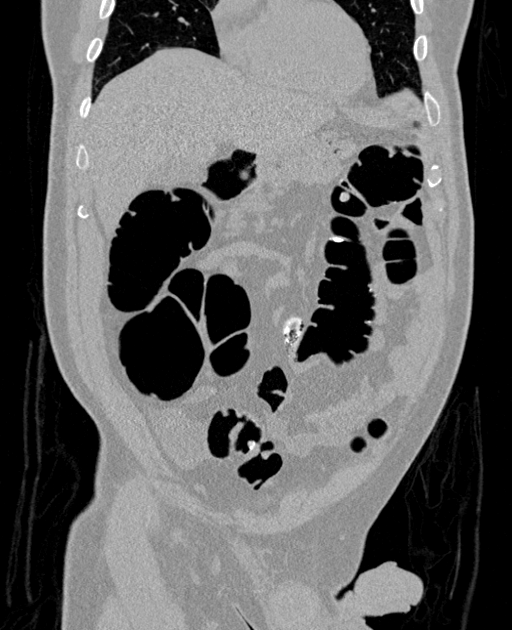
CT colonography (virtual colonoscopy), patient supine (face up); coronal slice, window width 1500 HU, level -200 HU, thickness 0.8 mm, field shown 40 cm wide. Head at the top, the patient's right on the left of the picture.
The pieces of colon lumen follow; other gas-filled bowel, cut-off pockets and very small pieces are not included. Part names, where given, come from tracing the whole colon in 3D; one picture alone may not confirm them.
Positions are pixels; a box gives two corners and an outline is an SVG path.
Colon lumen: 15 pieces.
Hepatic flexure running into the ascending colon, on the patient's right, at outline M177 188L202 198L209 236L198 249L191 241L187 243L189 253L179 256L177 265L143 308L119 309L111 301L108 286L113 284L109 281L110 251L118 236L116 229L121 227L120 220L126 212L134 216L137 212L129 206L149 191L168 193L171 202H178L181 198L174 194Z: 5.1 cm wide, no fluid. Ascending colon near the cecum, on the patient's right, at x1=120 y1=296 x2=203 y2=400: 6.2 cm wide, gas only. Cecum near the ascending colon, on the patient's right, at outline M186 268L198 270L202 276V294L198 311V320L186 304L168 288L174 276Z: 2.3 cm wide, no fluid. Cecum, near the midline, at x1=205 y1=275 x2=250 y2=343: 3.5 cm wide, gas only. Sigmoid colon, on the patient's right, at outline M229 410H233L234 415L238 419L243 417L245 421L238 420L229 429L227 433V454L224 456H216L211 452L209 447V427L214 416L218 412H220L223 417H226L230 414Z: 1.5 cm wide, gas only. Cecum, near the midline, at x1=210 y1=333 x2=248 y2=375: 2.4 cm wide, gas only. Sigmoid colon, near the midline, at outline M248 421L251 422L258 429L259 437L257 441L251 438L248 439L246 442V446L248 449L246 452H244L242 449H236L237 440L239 437L238 435Z: 1.1 cm wide, gas, with bright residue at its wall. Sigmoid colon, near the midline, at outline M259 454L262 460H267L272 454H277L280 457L281 464L276 472L262 481L258 488L255 489V487L262 481V479L260 477L256 478L250 483L245 476H241L239 469L242 465Z: 1.6 cm wide, gas-filled, no fluid. Transverse colon, on the patient's left, at outline M337 217L347 218L355 225L358 243L363 247L370 277L366 286L373 298L369 307L373 315L363 323L370 332L362 335L366 347L357 352L349 348L347 351L352 355L347 360L337 363L320 350L299 361L297 351L305 333L310 326H318L311 320L313 313L318 308H335L332 303L318 301L321 281H331L325 276L326 270L348 268L329 262L325 255L329 241H352L334 233L331 222Z: 3.3 cm wide, gas, with bright residue at its wall. Transverse colon, on the patient's left, at outline M337 186H339L343 190L339 193L338 200L342 203H345L351 198L350 194L354 196L365 207L362 214L349 215L339 212L334 208L332 204V194L335 187Z: 1.4 cm wide, gas-filled; some tagged residue lies along the wall. Transverse colon, on the patient's left, at x1=348 y1=145 x2=422 y2=206: 3.6 cm wide, filled with gas. Sigmoid colon, on the patient's left, at x1=351 y1=437 x2=364 y2=451: 0.8 cm wide, no fluid. Sigmoid colon, on the patient's left, at x1=368 y1=419 x2=385 y2=436: 1.1 cm wide, no fluid. Descending colon, on the patient's left, at x1=383 y1=240 x2=415 y2=283: 1.6 cm wide, gas-filled, no fluid. Descending colon, on the patient's left, at x1=389 y1=229 x2=407 y2=237: 0.7 cm wide, gas-filled, no fluid.